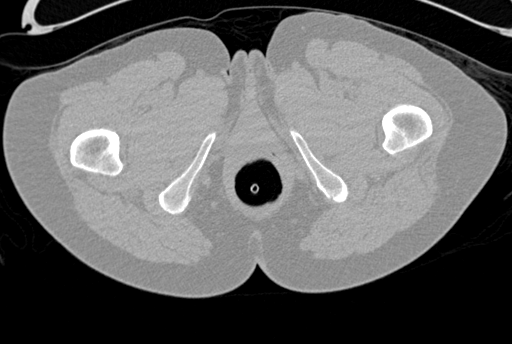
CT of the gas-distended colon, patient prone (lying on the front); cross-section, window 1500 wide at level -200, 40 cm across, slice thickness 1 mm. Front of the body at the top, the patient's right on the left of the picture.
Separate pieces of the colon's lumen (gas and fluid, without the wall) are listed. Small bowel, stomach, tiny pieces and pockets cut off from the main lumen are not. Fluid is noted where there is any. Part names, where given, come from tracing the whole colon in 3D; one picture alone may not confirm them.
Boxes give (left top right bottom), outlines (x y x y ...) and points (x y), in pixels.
Level: about 21 cm below the top of the iliac crests. One piece of colon lumen.
| Part | Side | Place | Width |
| --- | --- | --- | --- |
| rectum | near the midline | (235 161 281 204) | 3.1 cm |